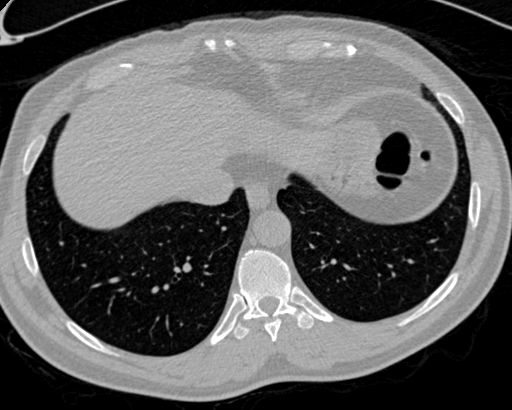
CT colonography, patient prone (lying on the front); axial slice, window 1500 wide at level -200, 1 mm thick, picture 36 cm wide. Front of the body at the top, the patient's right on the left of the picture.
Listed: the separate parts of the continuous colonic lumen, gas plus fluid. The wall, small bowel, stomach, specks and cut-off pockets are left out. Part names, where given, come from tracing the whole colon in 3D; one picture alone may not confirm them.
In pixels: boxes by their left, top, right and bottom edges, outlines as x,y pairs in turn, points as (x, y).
Height: about 22 cm above the top of the iliac crests. Colon lumen: 2 pieces.
Splenic flexure, on the patient's left, at (l=376, t=133, r=409, b=174): 2.0 cm wide, filled with gas. Splenic flexure, on the patient's left, at (l=377, t=176, r=399, b=187): 0.7 cm wide, gas only.
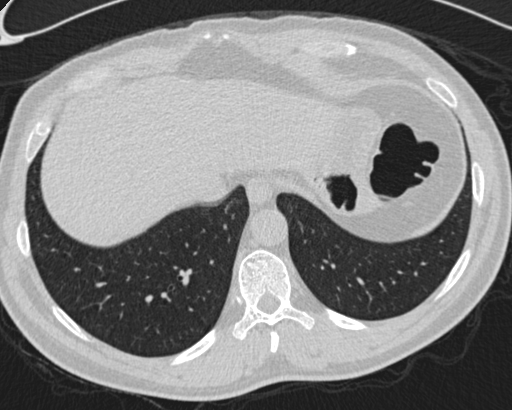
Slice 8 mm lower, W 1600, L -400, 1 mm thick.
The open lumen of the colon shows in one place.
Splenic flexure, on the patient's left, at outline (397,124,407,126,417,143,432,143,438,153,433,162,425,159,421,161,423,166,430,169,426,176,417,171,413,173,414,177,421,179,419,183,392,196,374,191,371,173,374,158,383,152,380,146,384,133): 2.8 cm wide, filled with gas.
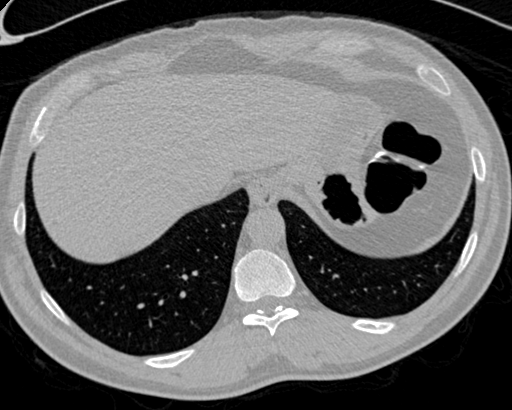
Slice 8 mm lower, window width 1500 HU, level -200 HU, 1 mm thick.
2 separate pieces of colon lumen.
Descending colon running into the splenic flexure, on the patient's left, at (l=365, t=163, r=425, b=212): 2.9 cm wide, gas only. Splenic flexure, on the patient's left, at outline (394,122,404,122,410,125,419,135,429,136,436,140,440,147,438,157,428,163,385,148,383,146,385,129): 2.1 cm wide, no fluid.